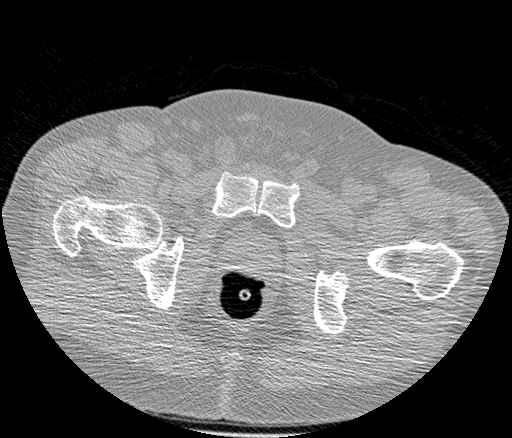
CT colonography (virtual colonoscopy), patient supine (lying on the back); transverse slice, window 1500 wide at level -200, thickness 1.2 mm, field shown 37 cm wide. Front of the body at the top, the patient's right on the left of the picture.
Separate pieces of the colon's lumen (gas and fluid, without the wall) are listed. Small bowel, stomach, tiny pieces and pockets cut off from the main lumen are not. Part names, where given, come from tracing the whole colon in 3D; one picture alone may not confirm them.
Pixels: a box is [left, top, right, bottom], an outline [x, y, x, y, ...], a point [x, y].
Level: about 16 cm below the iliac crests. One piece of colon lumen.
1. Rectum, near the midline: outline [233, 273, 263, 283, 263, 286, 255, 293, 261, 297, 260, 304, 257, 310, 253, 311, 254, 313, 250, 316, 243, 318, 234, 317, 227, 313, 222, 306, 223, 302, 221, 299, 227, 298, 221, 296, 221, 293, 226, 292, 223, 288, 228, 286, 223, 284, 222, 278]; 2.2 cm wide; gas, with bright residue at its wall.
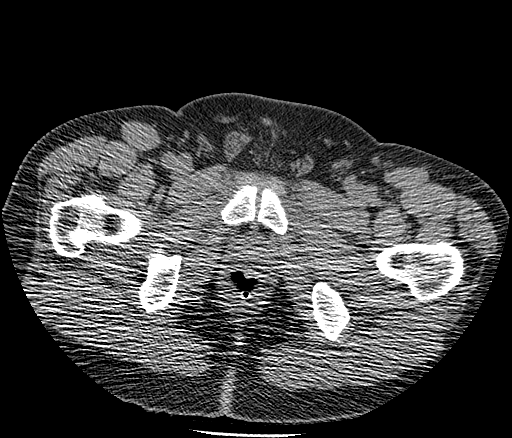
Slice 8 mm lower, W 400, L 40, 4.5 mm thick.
One piece of colon lumen.
1. Rectum, near the midline: [233, 272, 255, 289]; 0.5 cm wide; gas, with bright residue at its wall.